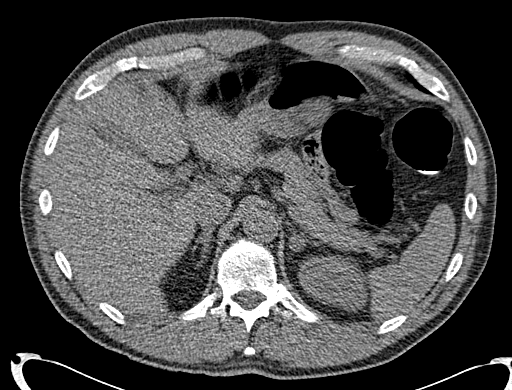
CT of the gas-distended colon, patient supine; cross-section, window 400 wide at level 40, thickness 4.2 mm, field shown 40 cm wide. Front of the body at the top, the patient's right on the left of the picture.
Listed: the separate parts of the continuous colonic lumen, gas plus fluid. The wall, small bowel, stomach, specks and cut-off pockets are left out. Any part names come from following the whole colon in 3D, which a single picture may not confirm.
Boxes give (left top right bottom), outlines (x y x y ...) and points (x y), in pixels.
The slice lies about 14 cm above the top of the iliac crests. 2 separate pieces of colon lumen.
| Part | Side | Place | Width | Content |
| --- | --- | --- | --- | --- |
| descending colon | on the patient's left | outline (342 112 374 119 381 126 378 129 369 121 366 123 366 136 379 140 374 153 383 153 382 168 389 176 389 207 384 218 378 221 372 215 361 213 353 196 353 189 360 184 342 182 338 175 341 168 332 165 325 154 324 128 332 117) | 3.5 cm | no fluid |
| transverse colon near the splenic flexure | on the patient's left | (394 110 451 169) | 4.2 cm | gas-filled; some tagged residue lies along the wall |